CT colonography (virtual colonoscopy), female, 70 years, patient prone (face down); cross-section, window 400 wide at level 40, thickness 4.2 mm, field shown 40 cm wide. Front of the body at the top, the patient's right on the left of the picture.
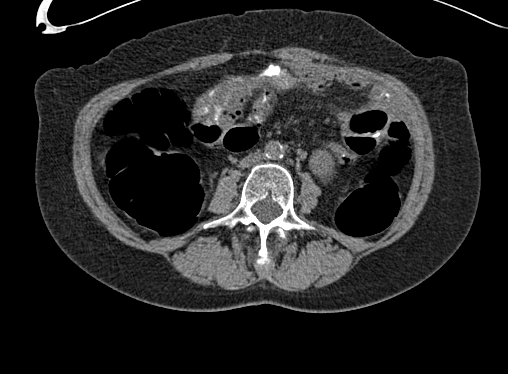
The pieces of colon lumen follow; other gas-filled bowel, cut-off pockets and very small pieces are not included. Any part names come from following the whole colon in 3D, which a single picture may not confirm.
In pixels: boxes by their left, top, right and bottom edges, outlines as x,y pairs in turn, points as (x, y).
Height: about 3 cm above the top of the iliac crests. Colon lumen: 4 pieces.
1. Ascending colon, on the patient's right: (l=107, t=143, r=202, b=234); 4.2 cm wide; gas only.
2. Transverse colon, on the patient's right: outline (146,92,157,93,161,100,166,95,175,105,171,124,161,130,166,140,164,144,147,135,147,129,142,125,114,129,108,124,110,115,116,113,115,110,121,103,127,101,134,108,136,106,134,98,142,97); 2.5 cm wide; gas-filled, no fluid.
3. Descending colon, on the patient's left: (l=337, t=174, r=398, b=235); 3.2 cm wide; gas only.
4. Sigmoid colon, on the patient's left: (l=384, t=155, r=396, b=170); 0.9 cm wide; filled with gas.